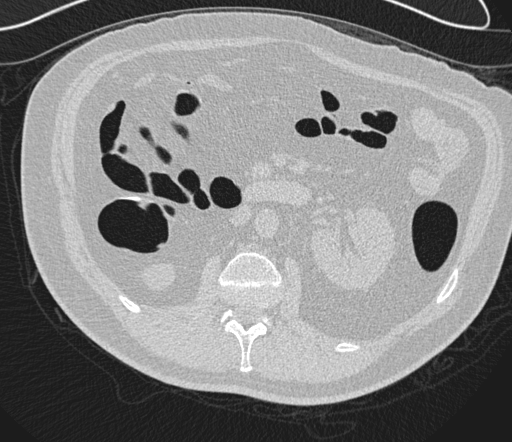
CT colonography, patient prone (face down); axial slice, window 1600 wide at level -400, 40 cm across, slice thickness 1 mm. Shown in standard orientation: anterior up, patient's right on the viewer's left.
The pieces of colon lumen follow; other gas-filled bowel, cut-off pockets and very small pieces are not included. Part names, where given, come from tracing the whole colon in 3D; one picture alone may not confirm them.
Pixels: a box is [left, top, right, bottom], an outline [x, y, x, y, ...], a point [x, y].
Level: about 10 cm above the iliac crests. Colon lumen: 2 pieces.
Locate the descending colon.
On the patient's left, [412, 201, 456, 270], 3.4 cm wide, gas only.
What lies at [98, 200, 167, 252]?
Ascending colon, 3.5 cm wide, gas, with bright residue at its wall.